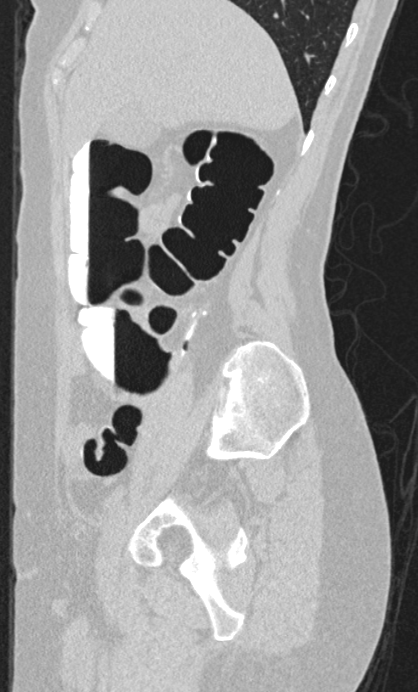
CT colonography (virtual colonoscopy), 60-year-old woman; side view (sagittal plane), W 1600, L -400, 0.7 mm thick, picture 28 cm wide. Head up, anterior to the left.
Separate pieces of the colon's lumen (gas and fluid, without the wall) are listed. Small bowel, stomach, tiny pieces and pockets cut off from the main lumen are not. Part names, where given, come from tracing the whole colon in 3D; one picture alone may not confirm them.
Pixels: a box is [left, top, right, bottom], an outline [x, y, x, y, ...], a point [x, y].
Patient prone (face down): fluid settles along the front wall.
The plane lies 7 cm right of the midline. Colon lumen: 6 pieces.
1. Colonic loop: [68, 140, 151, 304]; 4.0 cm wide; about 30% fluid, tagged (760 HU), up to 16 mm deep, fluid at [68, 141, 91, 304].
2. Colonic loop: [79, 309, 170, 393]; 3.9 cm wide; 40% of it is fluid, tagged (720 HU), up to 26 mm deep, fluid at [79, 309, 117, 382].
3. Colonic loop: [123, 291, 140, 303]; 0.8 cm wide; gas only.
4. Colonic loop: outline [152, 246, 158, 246, 192, 282, 192, 285, 187, 290, 173, 295, 163, 290, 151, 278, 149, 249]; 1.8 cm wide; gas only.
5. Colonic loop: outline [218, 133, 239, 134, 252, 140, 270, 159, 272, 173, 256, 187, 262, 195, 255, 208, 247, 208, 253, 217, 242, 240, 231, 240, 234, 250, 230, 254, 217, 251, 225, 259, 216, 274, 197, 279, 166, 247, 162, 237, 175, 227, 195, 237, 183, 224, 182, 216, 188, 204, 194, 202, 194, 187, 202, 189, 215, 184, 209, 179, 201, 180, 199, 171, 203, 164, 213, 161, 210, 153, 217, 144]; 3.7 cm wide; gas, with bright residue at its wall.
6. Colonic loop: [183, 130, 211, 163]; 1.5 cm wide; no fluid.